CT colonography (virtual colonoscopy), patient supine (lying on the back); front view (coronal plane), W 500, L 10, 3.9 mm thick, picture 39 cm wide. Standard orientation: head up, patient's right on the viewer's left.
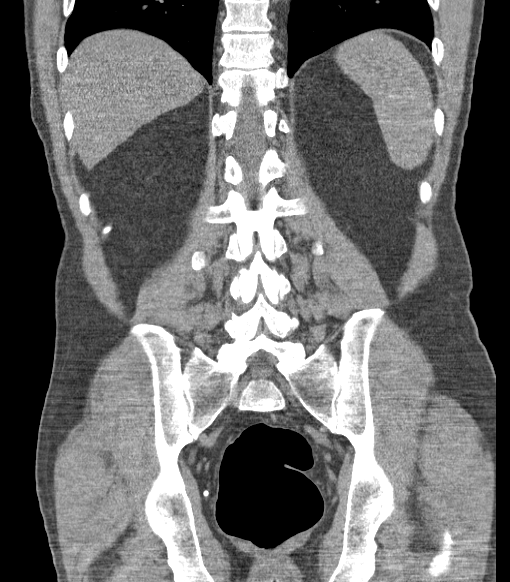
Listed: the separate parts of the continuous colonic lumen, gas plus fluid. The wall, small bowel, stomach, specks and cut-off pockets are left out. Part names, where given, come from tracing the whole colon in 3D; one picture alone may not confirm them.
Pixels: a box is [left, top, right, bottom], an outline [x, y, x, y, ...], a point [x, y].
One piece of colon lumen.
1. Rectum near the sigmoid colon, across the midline: [217, 425, 322, 546]; 6.3 cm wide; gas-filled, no fluid.